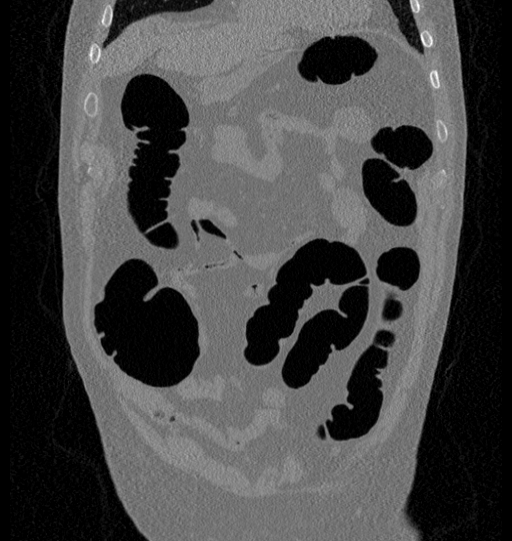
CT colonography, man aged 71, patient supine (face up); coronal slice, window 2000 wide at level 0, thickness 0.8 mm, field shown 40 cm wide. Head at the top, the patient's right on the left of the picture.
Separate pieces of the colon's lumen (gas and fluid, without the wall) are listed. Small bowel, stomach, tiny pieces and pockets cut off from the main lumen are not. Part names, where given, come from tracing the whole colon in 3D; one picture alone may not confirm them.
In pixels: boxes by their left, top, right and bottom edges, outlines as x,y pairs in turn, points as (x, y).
Colon lumen: 12 pieces.
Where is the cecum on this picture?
On the patient's right, (l=95, t=259, r=198, b=386), 6.4 cm wide, no fluid.
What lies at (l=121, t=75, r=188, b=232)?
Transverse colon running into the hepatic flexure, 3.8 cm wide, no fluid.
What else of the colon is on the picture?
Transverse colon, on the patient's right, (l=146, t=222, r=176, b=247), 1.6 cm wide, gas-filled, no fluid.
Sigmoid colon, near the midline, outline (317,239,352,248,365,274,340,284,327,277,318,285,311,282,311,293,297,308,291,333,277,340,278,350,273,358,262,364,248,361,245,349,249,320,258,308,270,303,268,295,278,283,281,267,301,247), 3.1 cm wide, gas only.
Sigmoid colon, on the patient's left, outline (355,286,366,287,367,293,366,314,357,334,339,349,331,342,325,361,304,384,297,387,287,384,282,370,305,323,329,309,346,319,348,315,339,307,339,302,343,293), 2.6 cm wide, gas-filled, no fluid.
Splenic flexure running into the transverse colon, on the patient's left, (l=299, t=37, r=376, b=83), 3.3 cm wide, gas-filled, no fluid.
Sigmoid colon near the descending colon, on the patient's left, outline (372,345,386,352,385,365,374,368,377,371,374,376,380,381,377,388,382,396,377,418,358,437,335,439,326,422,333,421,334,407,344,405,349,410,354,407,347,400,348,382,363,353), 2.3 cm wide, gas-filled, no fluid.
Descending colon, on the patient's left, (l=362, t=159, r=415, b=224), 3.0 cm wide, gas only.
Descending colon, on the patient's left, (l=372, t=126, r=431, b=168), 3.1 cm wide, gas-filled, no fluid.
Sigmoid-descending junction, on the patient's left, (l=376, t=331, r=393, b=346), 1.0 cm wide, filled with gas.
Descending colon, on the patient's left, (l=377, t=248, r=419, b=289), 2.9 cm wide, no fluid.
Sigmoid-descending junction, on the patient's left, (l=383, t=300, r=400, b=319), 1.2 cm wide, filled with gas.